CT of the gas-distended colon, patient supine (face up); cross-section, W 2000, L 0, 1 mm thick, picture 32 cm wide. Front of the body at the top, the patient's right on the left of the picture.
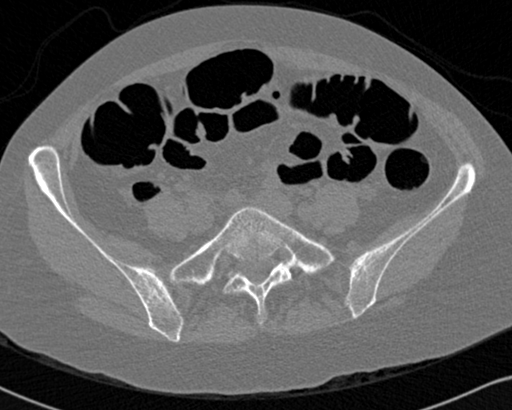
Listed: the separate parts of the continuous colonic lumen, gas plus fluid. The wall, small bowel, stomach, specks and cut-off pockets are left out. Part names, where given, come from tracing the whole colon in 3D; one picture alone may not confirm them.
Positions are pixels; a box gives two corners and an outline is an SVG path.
Level: about 4 cm below the top of the iliac crests. 4 separate pieces of colon lumen.
1. Ascending colon near the cecum, on the patient's right: x1=82 y1=84 x2=164 y2=167; 3.2 cm wide; gas-filled, no fluid.
2. Transverse colon, near the midline: x1=187 y1=49 x2=272 y2=108; 3.1 cm wide; gas only.
3. Transverse colon, on the patient's left: outline M335 75H339L341 82L345 76H352L355 85L359 77H363L364 92L373 79L383 83L408 103L407 118L410 122L415 115V129L395 143L377 141L355 131L360 121L357 113L344 125L332 111L317 115L293 104L292 91L295 92L298 85H311L312 103L317 84L322 80L329 83Z; 3.0 cm wide; gas-filled, no fluid.
4. Sigmoid-descending junction, on the patient's left: x1=386 y1=149 x2=428 y2=188; 2.3 cm wide; gas-filled, no fluid.